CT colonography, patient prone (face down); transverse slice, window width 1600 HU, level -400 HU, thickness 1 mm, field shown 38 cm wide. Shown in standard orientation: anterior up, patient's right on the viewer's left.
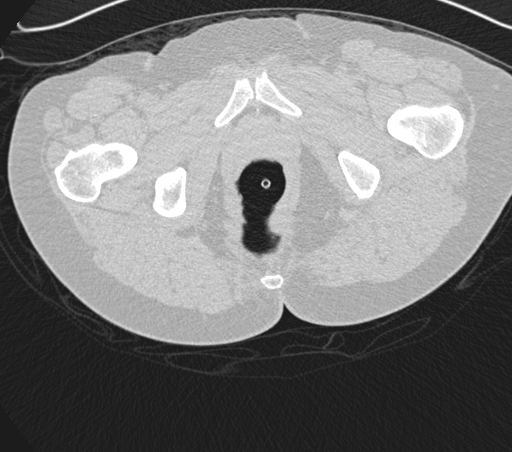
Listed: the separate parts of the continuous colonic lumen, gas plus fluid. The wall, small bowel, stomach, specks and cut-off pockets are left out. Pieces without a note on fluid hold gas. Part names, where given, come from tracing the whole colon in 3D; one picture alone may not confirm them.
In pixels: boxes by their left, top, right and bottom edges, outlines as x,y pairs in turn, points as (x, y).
The slice lies about 18 cm below the top of the iliac crests. One piece of colon lumen.
Rectum, near the midline, at outline (260,161,278,163,284,177,283,191,263,220,265,233,269,236,270,245,273,245,261,252,249,249,243,241,247,220,238,183,246,167): 3.3 cm wide.